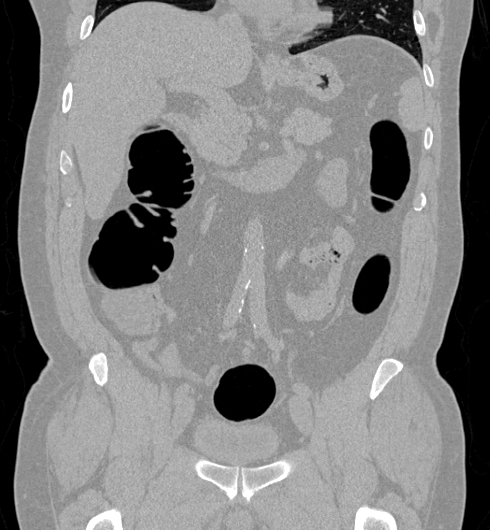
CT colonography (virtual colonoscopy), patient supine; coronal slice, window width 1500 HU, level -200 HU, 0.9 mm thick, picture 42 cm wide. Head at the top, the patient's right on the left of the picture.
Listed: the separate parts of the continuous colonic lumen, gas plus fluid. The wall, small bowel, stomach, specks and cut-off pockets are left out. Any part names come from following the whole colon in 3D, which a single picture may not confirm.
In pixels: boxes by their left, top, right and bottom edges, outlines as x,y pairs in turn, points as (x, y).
Colon lumen: 6 pieces.
Ascending colon near the cecum, on the patient's right, at outline (162,130,175,136,190,159,184,164,192,165,190,178,182,180,193,182,191,190,182,193,190,194,188,199,179,207,163,208,170,212,169,223,175,228,173,236,161,238,171,244,172,259,163,270,151,265,158,275,153,281,108,287,89,264,91,251,105,222,119,211,125,211,136,227,144,227,129,208,132,204,155,217,161,215,153,208,163,206,138,199,153,193,149,189,133,193,128,177,134,167,129,157,134,140): 5.1 cm wide, gas-filled, no fluid. Cecum, on the patient's right, at (l=98, t=290, r=159, b=335): 3.2 cm wide, filled with fluid, not tagged, about 30 HU. Rectosigmoid region, near the midline, at (l=214, t=365, r=274, b=421): 4.5 cm wide, filled with gas. Descending colon near the sigmoid colon, on the patient's left, at (l=353, t=255, r=389, b=312): 2.6 cm wide, no fluid. Descending colon, on the patient's left, at (l=370, t=121, r=409, b=199): 3.2 cm wide, gas only. Descending colon, on the patient's left, at (l=372, t=197, r=392, b=210): 0.9 cm wide, gas-filled, no fluid.